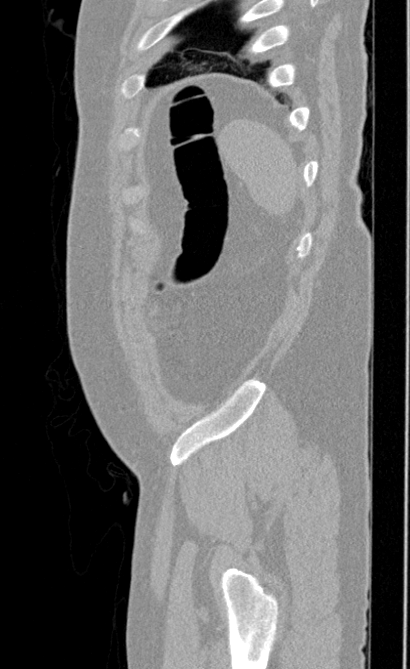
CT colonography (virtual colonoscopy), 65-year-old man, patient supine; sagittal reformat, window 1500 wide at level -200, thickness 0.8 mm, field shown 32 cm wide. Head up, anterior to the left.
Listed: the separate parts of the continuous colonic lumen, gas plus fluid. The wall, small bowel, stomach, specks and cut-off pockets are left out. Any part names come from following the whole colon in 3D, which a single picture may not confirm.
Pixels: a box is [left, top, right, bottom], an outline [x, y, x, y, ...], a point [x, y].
The plane lies 13 cm left of the midline. Colon lumen: 3 pieces.
1. Left colic (splenic) flexure: [170, 96, 212, 143]; 2.7 cm wide; no fluid.
2. Left colic (splenic) flexure: [174, 86, 203, 100]; 0.8 cm wide; gas only.
3. Descending colon near the left colic (splenic) flexure: [174, 136, 227, 281]; 3.4 cm wide; filled with gas.